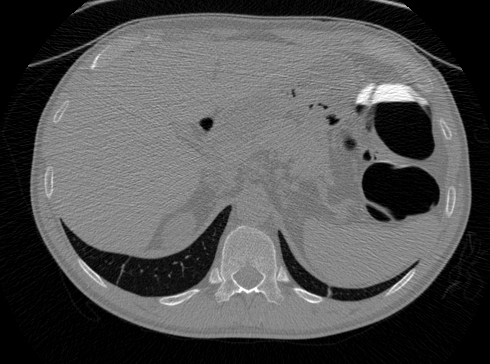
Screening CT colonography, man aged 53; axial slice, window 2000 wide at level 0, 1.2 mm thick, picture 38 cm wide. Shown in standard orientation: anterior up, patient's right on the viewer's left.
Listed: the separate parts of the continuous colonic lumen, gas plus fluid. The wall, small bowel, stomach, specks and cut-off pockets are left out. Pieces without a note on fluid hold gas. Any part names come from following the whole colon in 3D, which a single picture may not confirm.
Boxes give (left top right bottom), outlines (x y x y ...) and points (x y), in pixels.
The fluid lies against the anterior wall of the bowel, so the patient is prone.
The slice lies about 15 cm above the iliac crests. 4 separate pieces of colon lumen.
1. Loop of colon, on the patient's right: (201 119 212 129); 0.7 cm wide.
2. Loop of colon, on the patient's left: outline (370 83 403 84 426 101 427 104 421 108 430 121 433 148 429 155 421 159 405 156 385 143 375 126 377 105 364 104 357 108 359 93); 3.9 cm wide; 30% of it is fluid, tagged (820 HU), up to 21 mm deep, fluid at (356 83 427 109).
3. Loop of colon, on the patient's left: (362 163 438 219); 3.6 cm wide; gas-filled; some tagged residue lies along the wall.
4. Loop of colon, on the patient's left: (367 206 388 220); 0.6 cm wide.
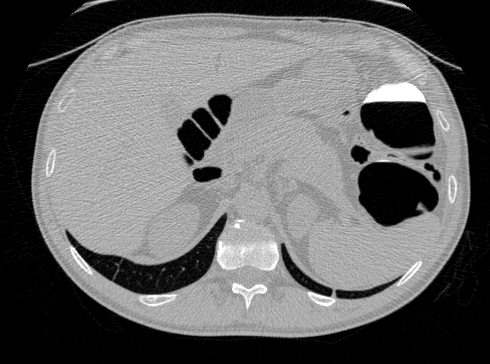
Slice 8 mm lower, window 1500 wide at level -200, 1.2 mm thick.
5 separate pieces of colon lumen.
1. Loop of colon, on the patient's right: outline (188 120 191 121 209 140 209 144 203 150 203 155 200 159 193 157 188 152 186 149 187 147 183 144 178 136 179 129 180 130 183 124); 1.6 cm wide.
2. Loop of colon, on the patient's right: outline (200 108 204 109 208 113 217 127 219 128 219 131 216 134 216 136 212 138 192 116 194 112); 1.1 cm wide.
3. Loop of colon, near the midline: (209 95 230 124); 1.5 cm wide.
4. Loop of colon, on the patient's left: (358 163 437 225); 4.5 cm wide.
5. Loop of colon, on the patient's left: (361 82 434 147); 4.6 cm wide; fluid fills about 25%, tagged (880 HU), up to 18 mm deep, fluid at (364 82 425 104).
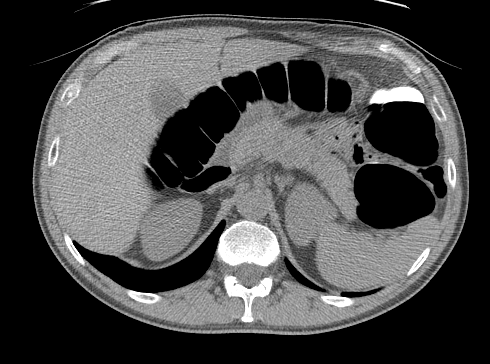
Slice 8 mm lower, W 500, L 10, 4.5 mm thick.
Colon lumen: 9 pieces.
1. Loop of colon, on the patient's right: outline (158 155 161 155 167 159 179 172 181 176 179 180 175 182 167 182 159 175 154 167 156 165 155 159); 1.3 cm wide.
2. Loop of colon, on the patient's right: outline (216 88 224 93 237 111 236 119 230 129 221 131 222 136 217 141 193 119 199 131 214 146 205 162 194 157 201 168 192 175 186 175 162 141 163 133 169 123 199 97); 3.0 cm wide.
3. Loop of colon, near the midline: outline (251 74 254 76 260 91 250 96 244 96 243 104 242 106 239 106 227 90 224 83 231 80 235 81 240 77); 1.6 cm wide.
4. Loop of colon, near the midline: (258 68 286 98); 1.8 cm wide.
5. Loop of colon, on the patient's left: (290 68 323 106); 2.3 cm wide.
6. Loop of colon, on the patient's left: (328 86 349 107); 1.4 cm wide.
7. Loop of colon, on the patient's left: (355 165 433 226); 4.1 cm wide.
8. Loop of colon, on the patient's left: (366 87 436 155); 4.0 cm wide; about 20% fluid, tagged (870 HU), up to 15 mm deep, fluid at (373 87 423 105).
9. Loop of colon, on the patient's left: (411 156 434 164); 0.5 cm wide.